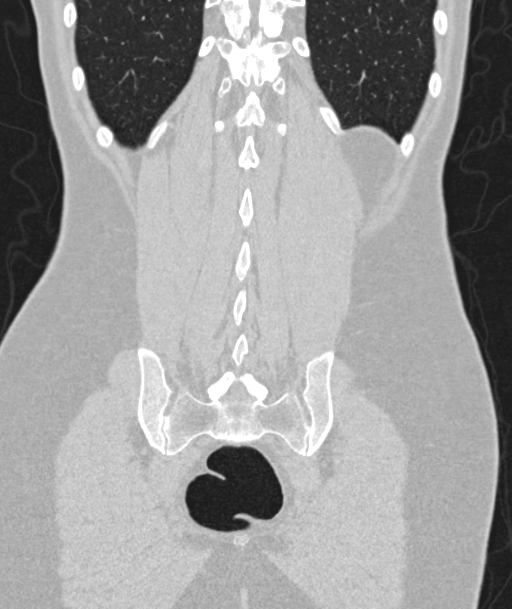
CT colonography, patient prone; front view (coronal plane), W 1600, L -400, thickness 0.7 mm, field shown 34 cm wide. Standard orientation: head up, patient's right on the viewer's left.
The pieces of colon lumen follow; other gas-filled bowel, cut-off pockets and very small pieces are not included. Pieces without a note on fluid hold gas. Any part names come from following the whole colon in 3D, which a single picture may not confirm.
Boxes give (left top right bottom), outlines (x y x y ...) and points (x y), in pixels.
Colon lumen: one piece.
Rectum near the sigmoid colon, near the midline, at (186 447 282 530): 3.5 cm wide.